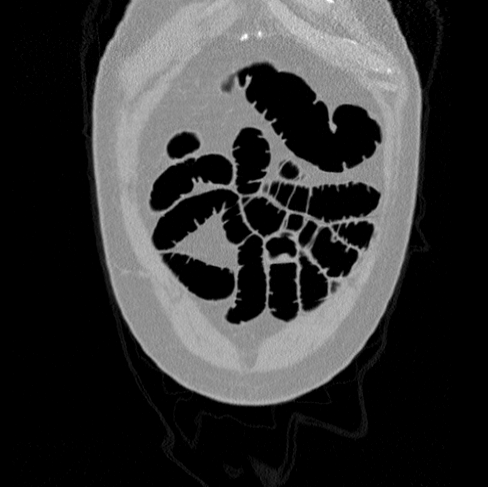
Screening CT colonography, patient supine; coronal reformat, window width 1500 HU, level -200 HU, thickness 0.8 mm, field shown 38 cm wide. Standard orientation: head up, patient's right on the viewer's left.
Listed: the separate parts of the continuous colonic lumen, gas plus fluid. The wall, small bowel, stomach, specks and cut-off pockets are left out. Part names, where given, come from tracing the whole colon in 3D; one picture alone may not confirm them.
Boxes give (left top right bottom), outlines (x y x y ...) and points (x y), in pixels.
The open lumen of the colon shows in one place.
| Part | Side | Place | Width | Content |
| --- | --- | --- | --- | --- |
| transverse colon | on the patient's left | outline (262 63 277 73 300 78 315 95 311 102 321 101 326 107 328 128 333 134 338 127 333 117 339 106 348 104 364 109 379 130 379 141 373 141 371 155 362 155 362 160 350 167 342 161 341 171 321 169 297 156 285 143 287 138 282 138 283 132 275 131 272 124 277 119 266 119 268 109 260 112 255 106 257 101 248 99 246 91 252 76 247 73 244 83 240 83 240 72) | 3.6 cm | filled with gas |